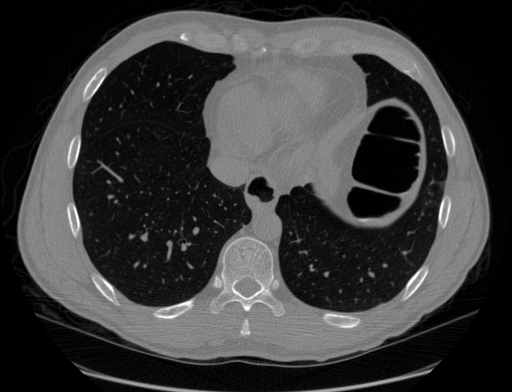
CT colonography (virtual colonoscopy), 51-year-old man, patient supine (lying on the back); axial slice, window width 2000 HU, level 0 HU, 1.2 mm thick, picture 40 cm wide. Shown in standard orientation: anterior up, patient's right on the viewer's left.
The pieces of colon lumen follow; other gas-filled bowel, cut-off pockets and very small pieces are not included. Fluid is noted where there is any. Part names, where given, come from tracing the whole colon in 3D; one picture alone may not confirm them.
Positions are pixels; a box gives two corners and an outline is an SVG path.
Level: about 21 cm above the iliac crests. 2 separate pieces of colon lumen.
1. Left colic (splenic) flexure, on the patient's left: outline M354 187L397 197L399 199L398 205L392 210L380 215L369 216L368 219L373 220L372 221H362L361 220H366L367 217L355 215L348 203V195Z; 2.1 cm wide.
2. Left colic (splenic) flexure, on the patient's left: x1=352 y1=107 x2=419 y2=192; 4.0 cm wide.
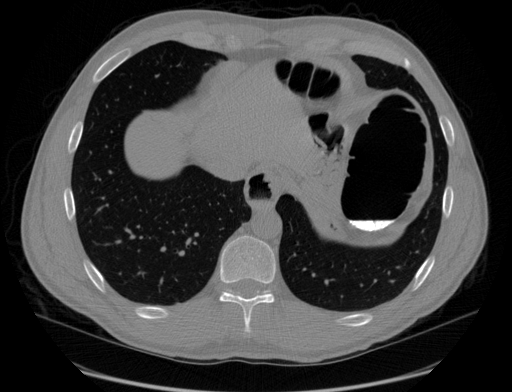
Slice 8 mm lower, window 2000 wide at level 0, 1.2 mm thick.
The open lumen of the colon shows in 4 places.
1. Transverse colon, on the patient's left: x1=276 y1=61 x2=290 y2=79; 1.1 cm wide.
2. Transverse colon, on the patient's left: x1=289 y1=63 x2=312 y2=92; 1.5 cm wide.
3. Transverse colon, on the patient's left: x1=309 y1=69 x2=338 y2=97; 1.5 cm wide.
4. Left colic (splenic) flexure, on the patient's left: x1=341 y1=95 x2=425 y2=230; 5.5 cm wide; 5% of it is fluid, tagged bright, near 1180 HU, up to 9 mm deep, fluid at x1=349 y1=219 x2=393 y2=230.
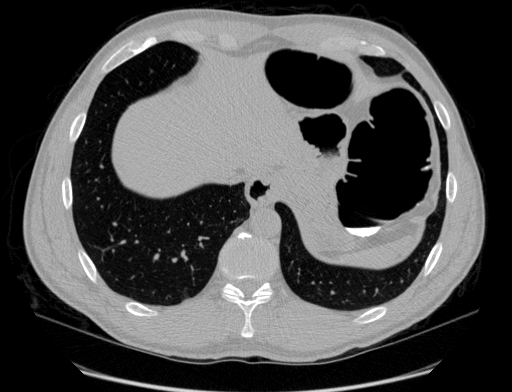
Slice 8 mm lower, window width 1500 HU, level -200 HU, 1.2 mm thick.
2 separate pieces of colon lumen.
1. Transverse colon, on the patient's left: x1=265 y1=50 x2=351 y2=108; 3.9 cm wide.
2. Left colic (splenic) flexure, on the patient's left: x1=336 y1=89 x2=431 y2=236; 5.1 cm wide; under 5% fluid, contrast-tagged, about 1200 HU, up to 9 mm deep, fluid at x1=344 y1=225 x2=379 y2=236.